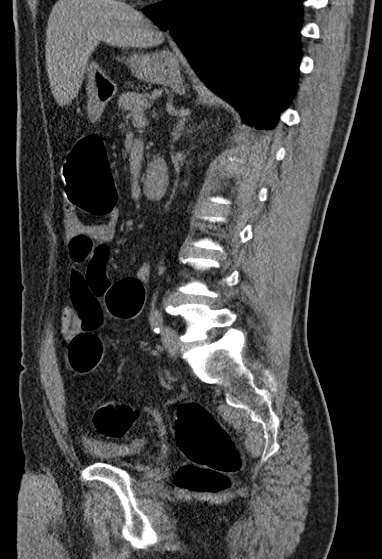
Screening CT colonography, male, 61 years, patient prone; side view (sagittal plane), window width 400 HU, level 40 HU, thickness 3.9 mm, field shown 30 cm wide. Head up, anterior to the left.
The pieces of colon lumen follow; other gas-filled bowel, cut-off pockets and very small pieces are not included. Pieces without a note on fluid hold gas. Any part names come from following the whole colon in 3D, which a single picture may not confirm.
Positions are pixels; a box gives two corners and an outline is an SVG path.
The plane lies 3 cm left of the midline. 6 separate pieces of colon lumen.
1. Transverse colon: x1=64 y1=136 x2=116 y2=213; 3.1 cm wide.
2. Sigmoid colon: x1=69 y1=334 x2=100 y2=370; 2.4 cm wide.
3. Sigmoid colon: outline M126 406L131 411L133 416L137 413L122 434H107L99 430L94 422V418L101 409L112 410L120 416L122 414L123 407Z; 1.9 cm wide.
4. Sigmoid colon: x1=107 y1=278 x2=143 y2=316; 2.6 cm wide.
5. Rectum: outline M190 405L197 406L205 412L228 438L236 454V469H219L186 455L177 435V426L180 428L178 413Z; 3.2 cm wide.
6. Rectum: x1=179 y1=468 x2=226 y2=489; 1.4 cm wide.